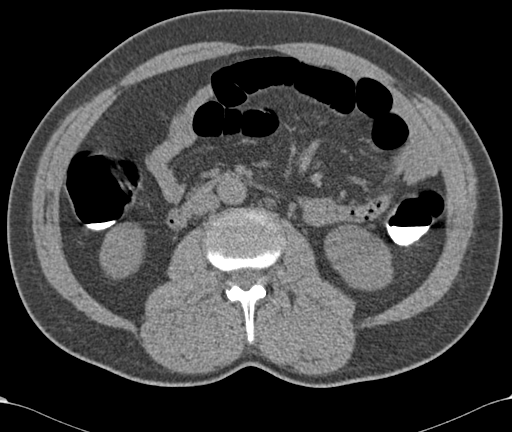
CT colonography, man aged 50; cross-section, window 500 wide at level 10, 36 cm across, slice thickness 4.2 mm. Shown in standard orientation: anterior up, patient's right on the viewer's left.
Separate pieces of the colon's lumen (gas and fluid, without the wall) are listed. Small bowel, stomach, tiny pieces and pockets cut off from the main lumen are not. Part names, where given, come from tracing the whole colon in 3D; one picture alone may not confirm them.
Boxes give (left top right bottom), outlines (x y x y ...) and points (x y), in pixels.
The fluid lies against the back wall of the bowel, so the patient is supine (face up).
The slice lies about 6 cm above the top of the iliac crests. The open lumen of the colon shows in 2 places.
Ascending colon, on the patient's right, at outline (92 157 98 158 98 163 126 198 118 208 114 222 97 229 87 226 79 216 69 191 69 186): 3.2 cm wide, about 5% fluid, tagged bright, near 880 HU, up to 8 mm deep, fluid at (86 218 114 229). Descending colon, on the patient's left, at outline (431 194 440 198 442 203 440 211 434 213 427 207 429 219 427 228 416 239 407 244 396 242 389 232 389 227 391 220 397 215 398 209 407 200 417 200): 2.3 cm wide, about 35% fluid, contrast-tagged, about 1250 HU, up to 15 mm deep, fluid at (389 224 427 244).